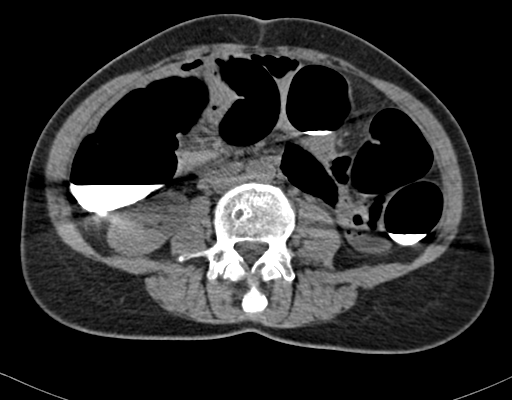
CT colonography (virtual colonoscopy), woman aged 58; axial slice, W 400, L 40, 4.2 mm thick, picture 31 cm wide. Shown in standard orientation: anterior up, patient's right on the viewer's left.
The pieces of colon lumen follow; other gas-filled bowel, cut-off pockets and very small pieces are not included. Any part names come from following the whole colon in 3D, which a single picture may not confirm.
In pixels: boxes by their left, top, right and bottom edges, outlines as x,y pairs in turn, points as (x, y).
Patient supine: fluid settles along the back wall.
Level: about 2 cm above the top of the iliac crests. 4 separate pieces of colon lumen.
1. Colon, on the patient's right: outline (173,80,197,86,201,96,188,126,173,134,175,164,170,177,143,197,124,205,103,212,83,206,72,189,74,163,82,144,89,139,91,146,103,147,99,128,115,107,135,91,149,92,154,84); 4.3 cm wide; about 15% fluid, contrast-tagged, about 1560 HU, up to 19 mm deep, fluid at (l=72, t=182, r=162, b=212).
2. Colon, on the patient's left: (l=287, t=67, r=343, b=134); 3.1 cm wide; about 5% fluid, contrast-tagged, about 930 HU, up to 4 mm deep, fluid at (l=303, t=129, r=329, b=134).
3. Colon, on the patient's left: (l=355, t=110, r=431, b=190); 2.8 cm wide; no fluid.
4. Colon, on the patient's left: (l=386, t=183, r=440, b=243); 2.9 cm wide; about 15% fluid, tagged (1230 HU), up to 8 mm deep, fluid at (l=390, t=231, r=424, b=243).
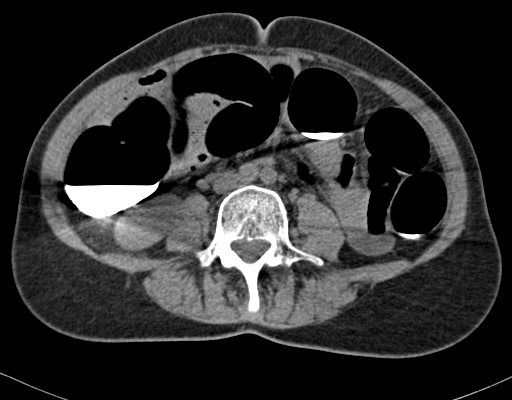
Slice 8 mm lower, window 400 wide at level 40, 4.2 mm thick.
5 separate pieces of colon lumen.
1. Colon, on the patient's right: (l=66, t=100, r=166, b=216); 4.3 cm wide; about 25% fluid, tagged bright, near 2250 HU, up to 21 mm deep, fluid at (l=68, t=182, r=156, b=216).
2. Colon, on the patient's left: (l=289, t=70, r=354, b=137); 3.9 cm wide; 5% of it is fluid, tagged (1640 HU), up to 4 mm deep, fluid at (l=303, t=131, r=342, b=137).
3. Colon, on the patient's left: (l=366, t=109, r=427, b=170); 3.0 cm wide; gas only.
4. Colon, on the patient's left: (l=374, t=162, r=393, b=176); 0.6 cm wide; no fluid.
5. Colon, on the patient's left: (l=393, t=175, r=444, b=238); 2.9 cm wide; fluid fills about 5%, tagged (260 HU), up to 5 mm deep, fluid at (l=401, t=231, r=420, b=238).
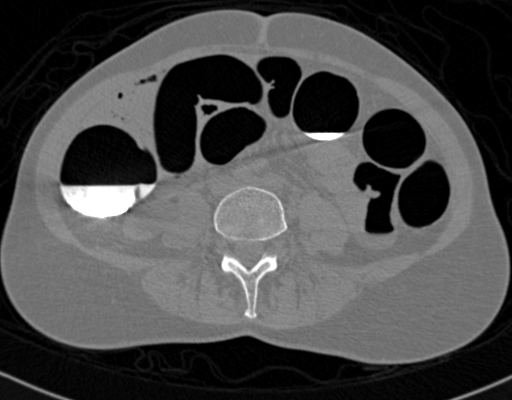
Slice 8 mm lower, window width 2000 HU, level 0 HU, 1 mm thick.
The open lumen of the colon shows in 4 places.
1. Colon, on the patient's right: (l=61, t=126, r=155, b=220); 4.9 cm wide; fluid fills about 35%, contrast-tagged, about 2020 HU, up to 24 mm deep, fluid at (l=62, t=182, r=153, b=220).
2. Colon, on the patient's left: (l=293, t=72, r=357, b=139); 3.8 cm wide; fluid fills about 10%, tagged (1980 HU), up to 5 mm deep, fluid at (l=304, t=131, r=344, b=139).
3. Colon, on the patient's left: (l=363, t=109, r=424, b=167); 3.4 cm wide; gas-filled, no fluid.
4. Colon, on the patient's left: (l=399, t=162, r=448, b=226); 3.0 cm wide; gas only.